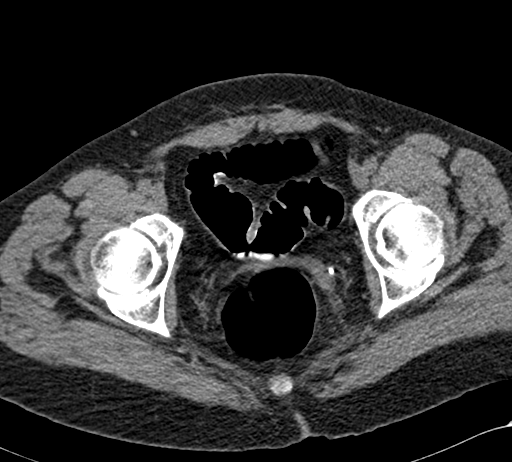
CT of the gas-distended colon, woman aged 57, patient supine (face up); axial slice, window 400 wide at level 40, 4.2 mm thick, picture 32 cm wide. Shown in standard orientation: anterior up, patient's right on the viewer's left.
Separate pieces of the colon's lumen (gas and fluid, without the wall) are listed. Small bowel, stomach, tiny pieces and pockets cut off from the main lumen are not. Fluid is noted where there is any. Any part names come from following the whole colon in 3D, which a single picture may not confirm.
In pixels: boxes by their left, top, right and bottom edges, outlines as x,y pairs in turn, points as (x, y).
Height: about 13 cm below the iliac crests. Colon lumen: 3 pieces.
1. Sigmoid colon, near the midline: outline (288,142,306,143,312,155,306,166,286,175,260,180,221,169,211,172,213,189,223,186,229,194,238,194,249,204,250,220,243,234,246,247,229,248,194,206,191,197,195,190,186,184,187,177,193,175,190,167,194,161,200,162,203,155,211,158,214,154,220,154,229,166,229,157,235,150,269,148,276,143,285,149); 2.6 cm wide; gas, with bright residue at its wall.
2. Rectum, near the midline: (l=224, t=272, r=314, b=356); 3.5 cm wide.
3. Sigmoid colon, near the midline: outline (314,179,338,195,341,214,336,223,331,225,334,218,332,212,325,213,318,223,313,219,310,206,303,203,300,210,305,221,298,225,302,234,288,249,277,250,282,254,280,257,268,259,268,250,262,248,259,258,235,254,252,250,251,246,264,225,264,214,271,217,275,213,271,208,273,203,284,211,289,209,278,196,289,183,308,187); 2.2 cm wide; about 5% fluid, tagged (220 HU), up to 6 mm deep, fluid at (l=240, t=249, r=260, b=258) and (l=268, t=250, r=282, b=259).
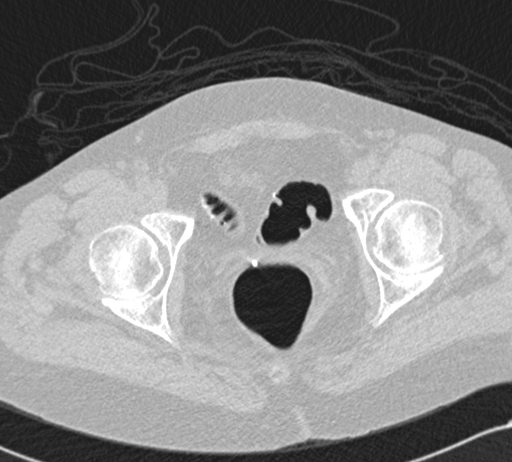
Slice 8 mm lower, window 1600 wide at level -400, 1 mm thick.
2 separate pieces of colon lumen.
1. Rectum, near the midline: (l=234, t=266, r=311, b=347); 4.3 cm wide.
2. Sigmoid colon, near the midline: outline (302,182,319,185,325,189,330,201,328,217,319,218,316,207,308,203,305,213,310,223,307,227,298,227,296,238,283,242,267,242,262,234,262,226,269,217,271,205,274,203,280,207,283,204,278,196,280,191,288,184); 2.0 cm wide.
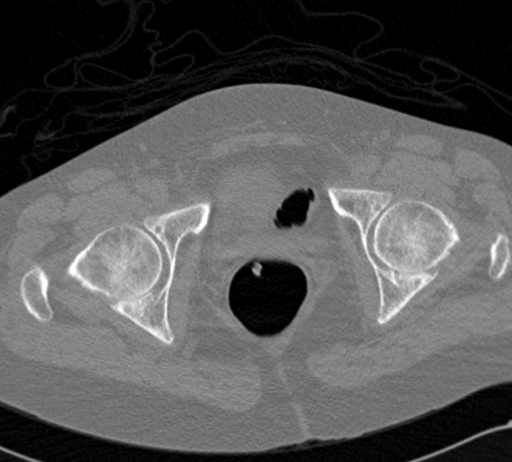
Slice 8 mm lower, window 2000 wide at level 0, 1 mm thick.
The open lumen of the colon shows in 2 places.
1. Rectum, near the midline: (l=229, t=262, r=305, b=334); 3.5 cm wide.
2. Sigmoid colon, near the midline: outline (309,189,312,193,312,199,310,198,308,200,304,220,299,223,291,222,289,226,282,225,280,223,276,224,275,221,279,221,277,212,278,210,282,209,282,205,285,200,296,192,308,193); 1.5 cm wide.